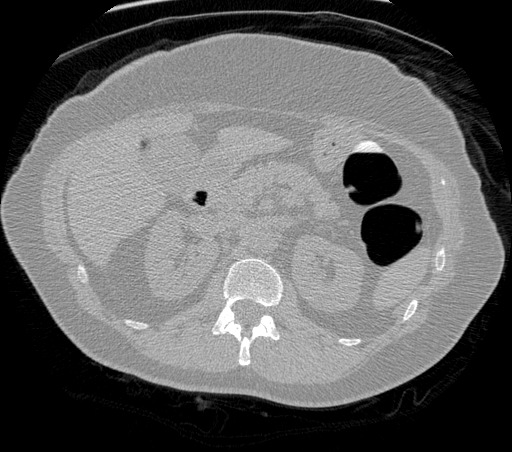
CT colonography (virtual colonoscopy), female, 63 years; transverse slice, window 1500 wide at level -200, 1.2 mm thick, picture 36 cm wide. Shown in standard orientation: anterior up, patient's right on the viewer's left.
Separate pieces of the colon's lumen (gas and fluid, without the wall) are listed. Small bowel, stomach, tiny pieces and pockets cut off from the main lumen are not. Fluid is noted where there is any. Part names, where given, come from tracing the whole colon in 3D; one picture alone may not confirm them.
Pixels: a box is [left, top, right, bottom], an outline [x, y, x, y, ...], a point [x, y].
Position: prone (face down), as the fluid layers on the front side.
The slice lies about 10 cm above the top of the iliac crests. 2 separate pieces of colon lumen.
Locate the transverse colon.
On the patient's left, [343, 141, 400, 204], 3.1 cm wide, fluid fills about 15%, tagged (410 HU), up to 11 mm deep, fluid at [349, 141, 383, 155].
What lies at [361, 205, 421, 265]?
Descending colon, 3.6 cm wide.